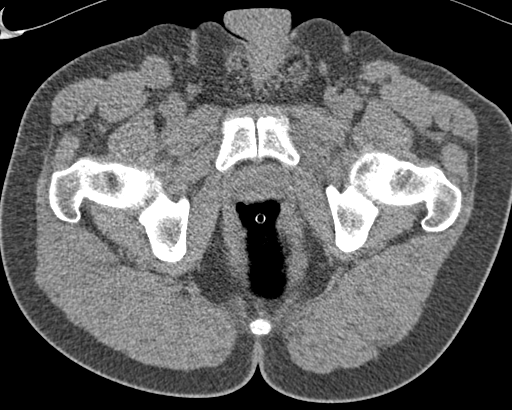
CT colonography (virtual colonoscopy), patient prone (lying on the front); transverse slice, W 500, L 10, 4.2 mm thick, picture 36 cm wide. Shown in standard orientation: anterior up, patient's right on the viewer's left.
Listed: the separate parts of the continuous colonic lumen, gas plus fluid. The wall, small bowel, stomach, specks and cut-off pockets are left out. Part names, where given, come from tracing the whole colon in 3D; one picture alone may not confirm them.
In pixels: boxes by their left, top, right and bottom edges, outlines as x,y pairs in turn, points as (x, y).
The slice lies about 16 cm below the top of the iliac crests. The open lumen of the colon shows in 2 places.
1. Rectum, near the midline: outline (251,198,278,199,283,202,278,202,277,204,279,210,277,210,274,217,270,220,271,225,266,226,261,231,257,231,256,229,250,230,250,227,242,217,239,208,234,206,241,200); 2.0 cm wide; almost all gas.
2. Rectum, near the midline: outline (259,252,264,255,271,252,273,255,271,258,275,266,270,270,272,274,271,283,266,284,258,281,258,271,261,270,258,268,260,266,257,265,258,262,256,261,259,258,258,256,262,255,257,253); 1.0 cm wide; gas-filled, no fluid.
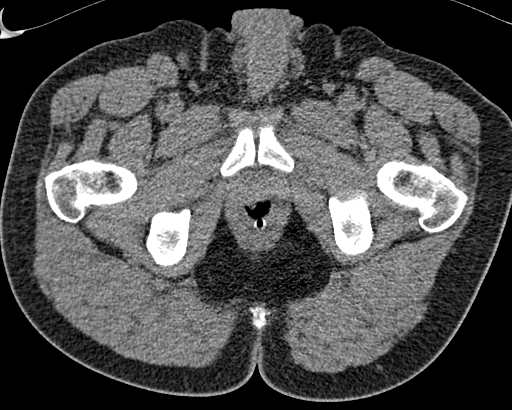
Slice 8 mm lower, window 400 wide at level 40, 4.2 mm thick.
One piece of colon lumen.
1. Rectum, near the midline: (l=250, t=204, r=268, b=217); 0.6 cm wide; no fluid.